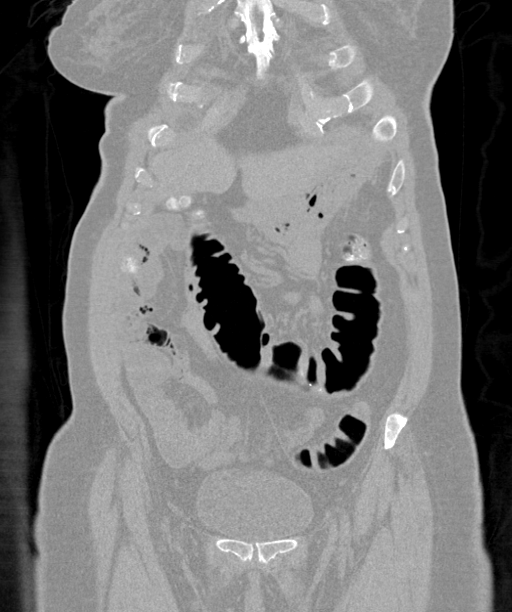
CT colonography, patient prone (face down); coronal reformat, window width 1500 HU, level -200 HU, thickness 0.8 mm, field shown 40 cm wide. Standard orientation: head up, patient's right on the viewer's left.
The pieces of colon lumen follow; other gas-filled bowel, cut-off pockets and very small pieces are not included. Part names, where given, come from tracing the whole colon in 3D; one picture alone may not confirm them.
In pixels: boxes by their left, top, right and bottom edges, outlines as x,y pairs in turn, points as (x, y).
The open lumen of the colon shows in 7 places.
1. Cecum-ascending junction, on the patient's right: (l=113, t=259, r=142, b=273); 1.1 cm wide; filled with fluid, near 180 HU.
2. Transverse colon, near the midline: outline (198,236,204,236,204,241,214,239,222,246,210,256,218,258,227,253,227,263,237,267,243,284,255,299,254,310,263,326,259,333,259,359,254,366,278,367,274,348,291,343,299,349,295,366,306,370,303,378,253,379,249,370,254,366,240,365,223,351,214,336,221,324,216,321,209,330,204,322,208,299,197,300,202,291,201,276,196,274,198,265,194,263,192,243); 3.5 cm wide; almost all gas.
3. Sigmoid colon, on the patient's left: (l=301, t=450, r=310, b=465); 0.7 cm wide; filled with gas.
4. Transverse colon, on the patient's left: (l=308, t=358, r=315, b=381); 0.6 cm wide; gas-filled, no fluid.
5. Transverse colon, on the patient's left: outline (344,266,368,269,374,280,370,294,378,304,378,317,365,369,349,389,329,392,322,352,327,348,334,356,342,354,341,344,331,336,340,332,333,317,338,315,348,321,355,318,353,312,336,308,333,295,336,291,362,293,359,289,338,285,336,274); 2.6 cm wide; almost all gas.
6. Sigmoid colon, on the patient's left: outline (346,416,361,422,364,425,364,431,361,438,353,446,353,449,344,461,337,465,333,465,329,462,326,456,325,445,327,444,333,447,336,445,337,440,341,439,349,441,352,439,340,427,341,421); 1.4 cm wide; almost all gas.
7. Transverse colon, on the patient's left: (l=343, t=238, r=366, b=260); 1.5 cm wide; both gas and fluid.